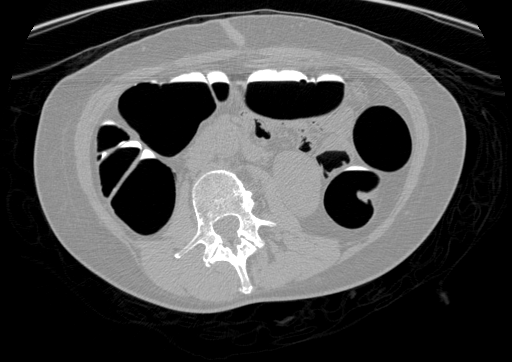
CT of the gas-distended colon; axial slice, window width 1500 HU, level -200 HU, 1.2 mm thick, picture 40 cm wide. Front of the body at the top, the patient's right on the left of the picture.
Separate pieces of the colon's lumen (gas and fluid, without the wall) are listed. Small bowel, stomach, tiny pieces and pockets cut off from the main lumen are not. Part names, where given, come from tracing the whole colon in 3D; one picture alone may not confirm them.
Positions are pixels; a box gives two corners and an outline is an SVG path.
Position: prone (face down), as the fluid layers on the front side.
Height: about 7 cm above the top of the iliac crests. 7 separate pieces of colon lumen.
| Part | Side | Place | Width | Content |
| --- | --- | --- | --- | --- |
| ascending colon | on the patient's right | outline M105 121L114 122L116 124V127L122 130L128 136V138L119 141L113 146L98 150L97 137L101 128V124Z | 1.7 cm | fluid fills about 10%, contrast-tagged, about 390 HU, up to 5 mm deep, fluid at x1=101 y1=121 x2=116 y2=126 |
| ascending colon | on the patient's right | outline M129 141H137L141 147L106 196L102 190L100 165L111 154L121 149V144L123 142Z | 1.8 cm | fluid fills about 10%, contrast-tagged, about 1200 HU, up to 6 mm deep, fluid at x1=121 y1=141 x2=141 y2=148 |
| ascending colon near the right colic (hepatic) flexure | on the patient's right | x1=111 y1=150 x2=174 y2=234 | 4.5 cm | a little fluid, tagged (960 HU), up to 9 mm deep, fluid at x1=140 y1=150 x2=155 y2=160 |
| transverse colon | on the patient's right | outline M212 71L225 75L227 95L220 100L213 86H208L214 109L173 155H163L151 148L119 110L122 94L140 83Z | 5.2 cm | fluid fills about 10%, tagged bright, near 740 HU, up to 13 mm deep, fluid at x1=165 y1=71 x2=228 y2=87 |
| transverse colon | on the patient's left | x1=246 y1=69 x2=342 y2=118 | 3.8 cm | fluid fills about 20%, contrast-tagged, about 780 HU, up to 12 mm deep, fluid at x1=247 y1=69 x2=342 y2=84 |
| descending colon | on the patient's left | x1=324 y1=166 x2=377 y2=227 | 2.5 cm | about 5% fluid, contrast-tagged, about 620 HU, up to 5 mm deep, fluid at x1=345 y1=166 x2=366 y2=171 |
| transverse colon | on the patient's left | x1=353 y1=106 x2=410 y2=170 | 4.3 cm | filled with gas |